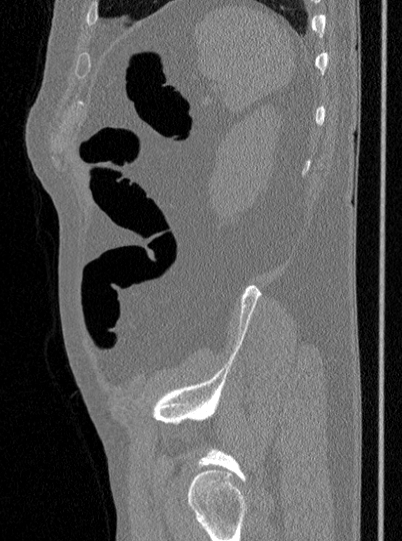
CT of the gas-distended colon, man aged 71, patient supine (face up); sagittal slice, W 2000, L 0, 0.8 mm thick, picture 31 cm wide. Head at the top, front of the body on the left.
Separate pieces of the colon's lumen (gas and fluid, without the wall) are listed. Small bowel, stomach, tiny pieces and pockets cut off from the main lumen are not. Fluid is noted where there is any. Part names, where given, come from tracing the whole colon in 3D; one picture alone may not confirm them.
Positions are pixels; a box gives two corners and an outline is an SVG path.
The plane lies 10 cm left of the midline. 4 separate pieces of colon lumen.
Descending colon at x1=80 y1=127 x2=138 y2=165: 2.5 cm wide. Descending colon near the sigmoid colon at outline M168 232L175 243V256L160 275L126 287L114 282L109 284L116 292L119 313L114 325L106 329L114 334L115 342L109 347L99 346L87 328L83 310L85 266L108 250L124 246L143 248L147 257L155 262V252L148 244Z: 3.0 cm wide. Descending colon at outline M94 168L119 172L121 174L115 178L116 182L126 178L130 186L137 184L145 197L152 200L161 212L168 229L167 227L144 237L113 220L93 197L90 181L91 170Z: 3.1 cm wide. Descending colon running into the splenic flexure at outline M150 52L159 58L165 79L160 86L173 87L172 90L188 103L187 114L191 120L184 138L177 139L178 134L167 136L156 130L140 117L135 102L128 95L126 76L130 59L133 55Z: 3.3 cm wide.